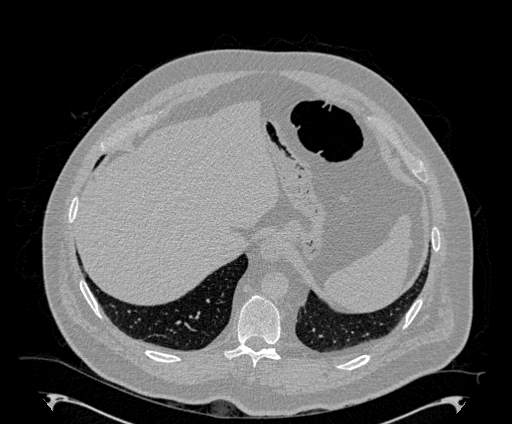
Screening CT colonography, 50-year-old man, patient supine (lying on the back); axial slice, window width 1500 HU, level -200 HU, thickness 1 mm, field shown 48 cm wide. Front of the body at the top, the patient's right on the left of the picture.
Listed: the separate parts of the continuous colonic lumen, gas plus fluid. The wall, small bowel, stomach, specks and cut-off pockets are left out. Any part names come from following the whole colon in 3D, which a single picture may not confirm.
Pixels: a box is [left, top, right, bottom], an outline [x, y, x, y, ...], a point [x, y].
Height: about 21 cm above the top of the iliac crests. The open lumen of the colon shows in one place.
1. Splenic flexure, on the patient's left: [291, 101, 362, 161]; 4.0 cm wide; no fluid.